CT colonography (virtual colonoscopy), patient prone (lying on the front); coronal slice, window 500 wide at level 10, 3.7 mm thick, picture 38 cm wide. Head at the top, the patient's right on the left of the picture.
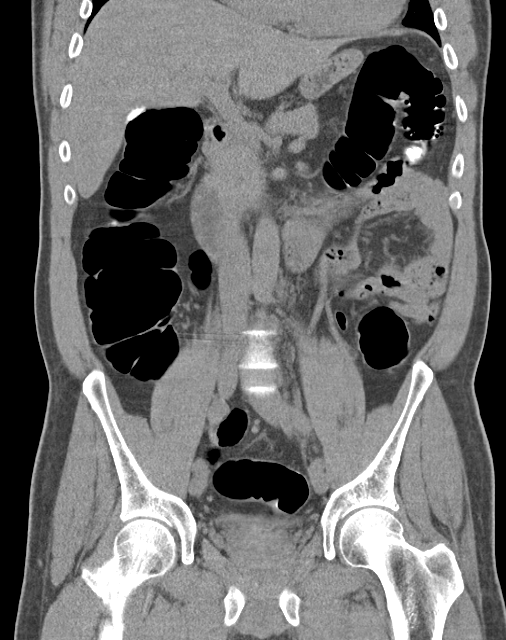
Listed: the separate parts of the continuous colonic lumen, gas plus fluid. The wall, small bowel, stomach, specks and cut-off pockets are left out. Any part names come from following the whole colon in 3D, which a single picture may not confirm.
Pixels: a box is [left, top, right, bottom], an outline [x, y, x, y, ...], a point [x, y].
Colon lumen: 9 pieces.
1. Ascending colon near the cecum, on the patient's right: [84, 224, 180, 342]; 5.3 cm wide; gas only.
2. Transverse colon near the right colic (hepatic) flexure, on the patient's right: outline [175, 109, 192, 111, 201, 125, 198, 138, 182, 139, 196, 144, 189, 160, 180, 164, 186, 168, 184, 174, 168, 179, 167, 188, 145, 206, 109, 203, 106, 194, 117, 172, 140, 182, 155, 181, 120, 168, 128, 158, 125, 153, 131, 142, 126, 137, 128, 125, 147, 111]; 4.1 cm wide; gas, with bright residue at its wall.
3. Cecum, on the patient's right: outline [168, 326, 175, 337, 176, 349, 159, 375, 142, 378, 132, 372, 150, 347, 149, 345, 131, 361, 126, 372, 118, 369, 109, 358, 108, 354, 112, 347, 155, 331, 158, 332, 156, 335, 158, 337]; 1.9 cm wide; filled with gas.
4. Sigmoid colon, across the midline: outline [244, 460, 279, 465, 300, 475, 306, 485, 306, 497, 295, 509, 287, 511, 280, 508, 280, 497, 277, 494, 267, 499, 261, 494, 256, 497, 251, 494, 238, 497, 218, 489, 215, 476, 220, 469, 227, 463, 235, 464]; 2.6 cm wide; no fluid.
5. Transverse colon, on the patient's left: [325, 165, 342, 185]; 0.8 cm wide; gas-filled, no fluid.
6. Transverse colon, on the patient's left: outline [341, 139, 345, 139, 352, 143, 373, 163, 373, 168, 364, 176, 360, 175, 351, 166, 348, 167, 359, 180, 355, 183, 348, 182, 330, 158, 332, 153, 338, 157, 340, 156, 336, 145]; 1.6 cm wide; filled with gas.
7. Stretch from the descending colon to the transverse colon, on the patient's left: outline [392, 47, 402, 48, 431, 73, 433, 81, 439, 81, 440, 91, 432, 96, 444, 98, 443, 105, 438, 107, 443, 111, 436, 126, 439, 133, 427, 141, 417, 140, 409, 137, 411, 130, 406, 126, 411, 116, 409, 109, 413, 107, 411, 95, 401, 88, 395, 97, 389, 97, 364, 85, 392, 110, 392, 134, 384, 153, 376, 157, 349, 136, 346, 129, 364, 65, 372, 55, 384, 52, 389, 56]; 3.1 cm wide; gas-filled; some tagged residue lies along the wall.
8. Descending colon, on the patient's left: [361, 308, 407, 367]; 3.3 cm wide; gas only.
9. Descending colon, on the patient's left: [407, 147, 422, 155]; 0.6 cm wide; fluid-filled, almost no gas, contrast-tagged, about 350 HU.